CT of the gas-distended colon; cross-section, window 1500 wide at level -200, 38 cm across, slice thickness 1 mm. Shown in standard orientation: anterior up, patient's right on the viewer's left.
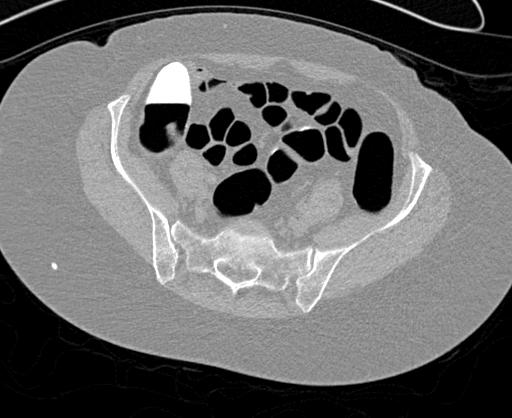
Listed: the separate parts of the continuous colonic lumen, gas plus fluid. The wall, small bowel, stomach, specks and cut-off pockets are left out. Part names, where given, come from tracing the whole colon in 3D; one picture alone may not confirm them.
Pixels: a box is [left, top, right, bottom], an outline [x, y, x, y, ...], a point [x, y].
The fluid lies against the front wall of the bowel, so the patient is prone (lying on the front).
The slice lies about 5 cm below the top of the iliac crests. The open lumen of the colon shows in 5 places.
1. Cecum, on the patient's right: outline [172, 62, 181, 63, 187, 71, 190, 104, 182, 130, 178, 128, 176, 120, 168, 122, 163, 127, 168, 144, 159, 151, 154, 151, 142, 143, 140, 128, 145, 122, 146, 100, 151, 87, 161, 69]; 3.1 cm wide; fluid fills about 50%, contrast-tagged, about 800 HU, up to 33 mm deep, fluid at [146, 62, 190, 105].
2. Sigmoid colon, near the midline: [214, 169, 270, 215]; 2.8 cm wide; filled with gas.
3. Sigmoid colon, near the midline: [268, 150, 296, 181]; 1.8 cm wide; no fluid.
4. Sigmoid colon, on the patient's left: [283, 130, 323, 160]; 2.0 cm wide; gas-filled; some tagged residue lies along the wall.
5. Junction of the sigmoid and descending colon, on the patient's left: [353, 132, 392, 210]; 2.8 cm wide; no fluid.